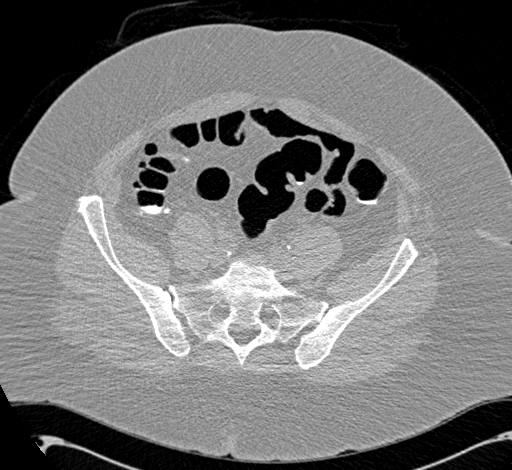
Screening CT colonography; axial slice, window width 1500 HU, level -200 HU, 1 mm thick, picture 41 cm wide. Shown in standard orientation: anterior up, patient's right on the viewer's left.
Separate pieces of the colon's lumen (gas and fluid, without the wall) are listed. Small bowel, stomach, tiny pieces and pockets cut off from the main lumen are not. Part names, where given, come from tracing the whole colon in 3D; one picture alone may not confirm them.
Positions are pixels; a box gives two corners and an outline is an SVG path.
Position: supine, as the fluid layers on the back side.
Height: about 4 cm below the top of the iliac crests. 6 separate pieces of colon lumen.
Colon, on the patient's right, at x1=138 y1=191 x2=163 y2=213: 1.6 cm wide, 40% of it is fluid, tagged (870 HU), up to 8 mm deep, fluid at x1=140 y1=204 x2=163 y2=213. Colon, on the patient's right, at x1=140 y1=170 x2=167 y2=188: 1.3 cm wide, no fluid. Colon, on the patient's right, at x1=145 y1=144 x2=156 y2=154: 0.8 cm wide, no fluid. Colon, on the patient's right, at x1=149 y1=158 x2=174 y2=171: 0.9 cm wide, gas only. Colon, near the midline, at outline M297 139L319 146V167L312 174L305 170L303 180H297L288 170L284 173L288 183L283 187L293 193L291 203L276 216L269 217L262 230L251 236L242 225L245 218L240 212L238 200L250 185L268 195V189L255 176L259 163Z: 2.6 cm wide, gas, with bright residue at its wall. Colon, on the patient's left, at outline M362 159L373 163L382 175L385 176L382 185L373 198H360V192L349 181L351 171L357 166L358 161Z: 2.4 cm wide, gas-filled; some tagged residue lies along the wall.